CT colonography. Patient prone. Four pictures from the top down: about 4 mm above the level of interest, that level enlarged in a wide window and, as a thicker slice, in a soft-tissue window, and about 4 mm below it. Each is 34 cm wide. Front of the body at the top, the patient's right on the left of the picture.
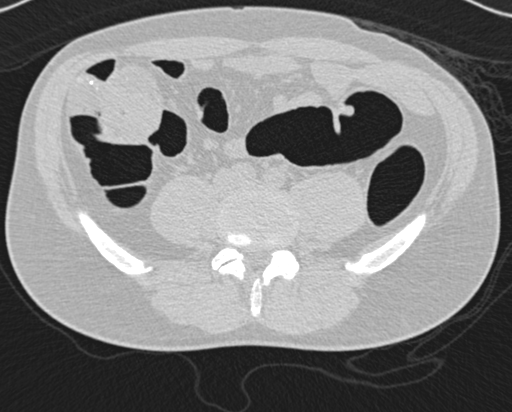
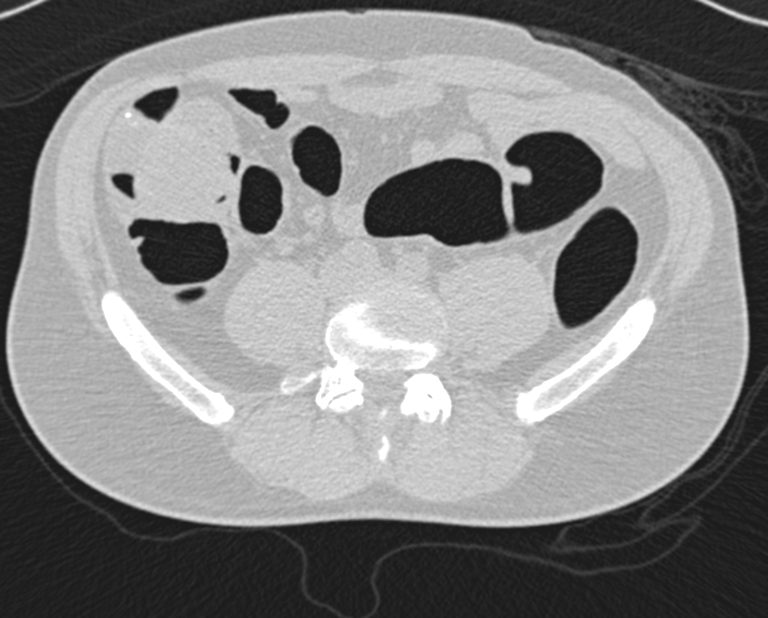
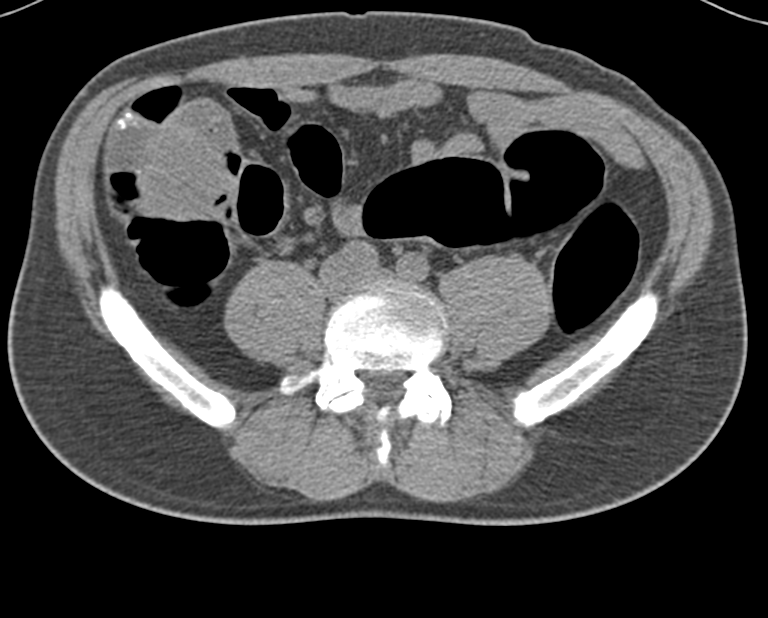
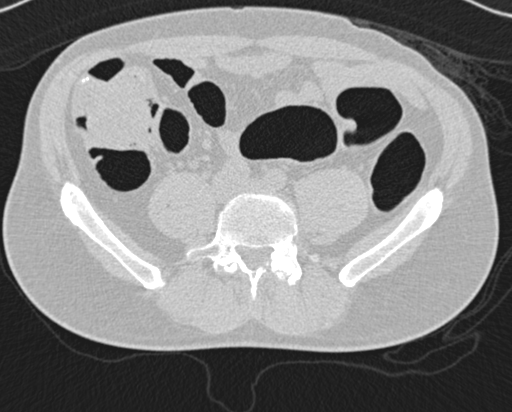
Level: about 1 cm below the iliac crests.
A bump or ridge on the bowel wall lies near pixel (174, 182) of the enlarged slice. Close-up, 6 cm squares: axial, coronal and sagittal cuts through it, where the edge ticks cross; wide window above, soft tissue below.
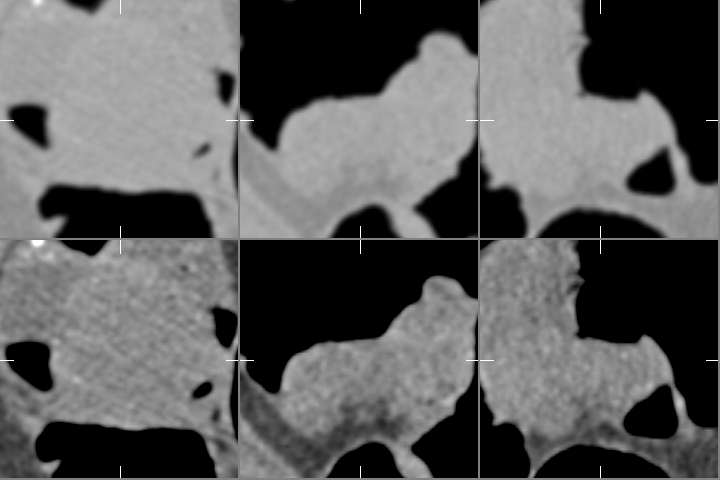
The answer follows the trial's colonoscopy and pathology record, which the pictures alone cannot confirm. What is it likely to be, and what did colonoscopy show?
A mass; the trial's record marks it at this level. Recorded size 50 mm, cecum.
Tissue type on record: tubulovillous adenoma with dysplasia.
The size was measured at colonoscopy. As a mass, this matches C-RADS (2023) C4.